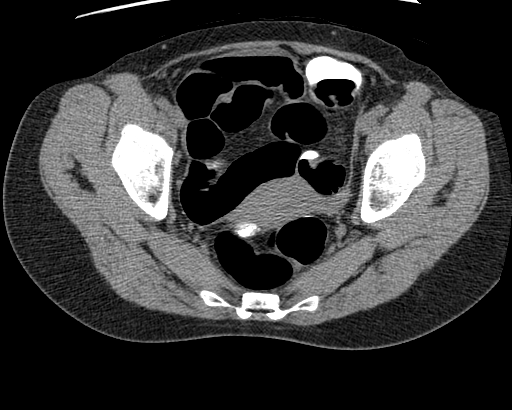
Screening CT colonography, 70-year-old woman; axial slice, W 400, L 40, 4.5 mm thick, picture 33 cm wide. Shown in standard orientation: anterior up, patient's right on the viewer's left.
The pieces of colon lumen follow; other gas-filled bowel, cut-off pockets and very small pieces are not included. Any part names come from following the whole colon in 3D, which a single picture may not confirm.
Positions are pixels; a box gives two corners and an outline is an SVG path.
Patient prone (face down): fluid settles along the anterior wall.
Level: about 10 cm below the top of the iliac crests. 4 separate pieces of colon lumen.
1. Colonic loop, near the midline: outline M224 237L248 248L255 258L265 257L283 262L288 267L287 273L281 281L268 287H252L242 283L224 265L219 254L217 244Z; 2.0 cm wide; no fluid.
2. Colonic loop, on the patient's left: x1=279 y1=218 x2=325 y2=262; 2.5 cm wide; gas only.
3. Colonic loop, on the patient's left: outline M305 152H307V157L304 159L305 168L309 171L318 170L324 164L339 166L342 169V180L335 186L336 190L331 187L328 190V193L322 192L301 174L299 164L301 161V156Z; 1.5 cm wide; gas-filled; some tagged residue lies along the wall.
4. Colonic loop, on the patient's left: x1=311 y1=57 x2=354 y2=102; 2.0 cm wide; 65% of it is fluid, contrast-tagged, about 980 HU, up to 17 mm deep, fluid at x1=311 y1=57 x2=354 y2=83.
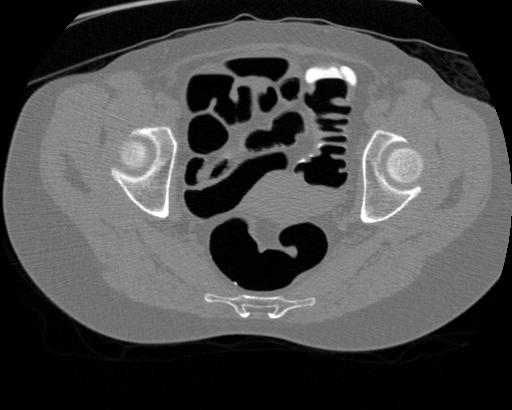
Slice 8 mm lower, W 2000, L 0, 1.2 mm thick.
The open lumen of the colon shows in 4 places.
1. Colonic loop, across the midline: outline M233 219L246 224V231L261 254L276 250L295 258L297 247L282 244L280 235L286 228L304 223L322 231L326 250L317 263L282 287L245 288L219 268L210 250L214 229Z; 2.8 cm wide; gas only.
2. Colonic loop, on the patient's left: outline M324 146L342 147L344 149L341 153L331 152L329 154L332 159L342 160L344 162V166H339L337 172L340 174L346 173V176L344 181L337 186L310 183L305 180L303 170L295 169L299 164L311 162L312 158L320 156L323 152L321 148Z; 1.8 cm wide; gas-filled; some tagged residue lies along the wall.
3. Colonic loop, on the patient's left: x1=305 y1=66 x2=352 y2=113; 1.9 cm wide; fluid fills about 35%, tagged (970 HU), up to 11 mm deep, fluid at x1=309 y1=66 x2=352 y2=82.
4. Colonic loop, on the patient's left: x1=318 y1=119 x2=346 y2=130; 0.6 cm wide; gas only.
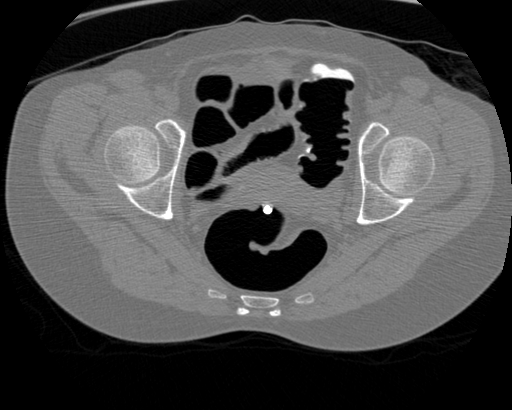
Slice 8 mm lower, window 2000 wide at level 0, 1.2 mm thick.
The open lumen of the colon shows in 2 places.
1. Colonic loop, across the midline: outline M260 207L265 215L275 209L282 219L270 242H248L251 251L266 256L270 251L290 246L307 230L319 233L326 244L322 257L312 268L277 290L249 289L231 283L217 271L205 251L206 237L216 219L231 211L253 212Z; 2.7 cm wide; gas-filled; some tagged residue lies along the wall.
2. Colonic loop, on the patient's left: outline M316 64L346 70L353 77L352 87L344 91L343 103L347 109L341 112V118L348 122L341 128L347 131L335 134L338 139L349 141L340 146L347 151V156L335 161V165L342 167L340 173L321 187L301 177L304 173L299 163L301 158L313 162L317 156L311 151L313 144L307 141L311 135L302 130V123L296 117L306 106L299 95L300 87Z; 2.7 cm wide; 10% of it is fluid, tagged (960 HU), up to 12 mm deep, fluid at x1=304 y1=64 x2=353 y2=82.